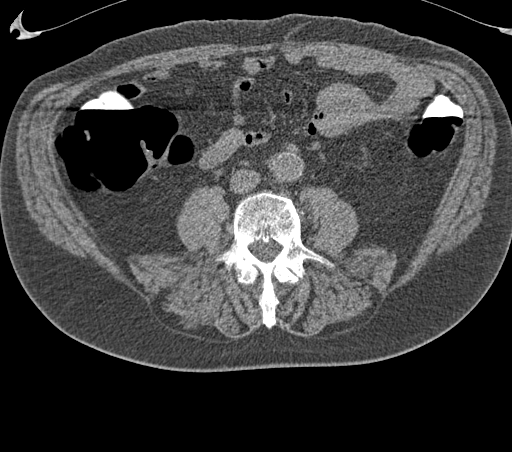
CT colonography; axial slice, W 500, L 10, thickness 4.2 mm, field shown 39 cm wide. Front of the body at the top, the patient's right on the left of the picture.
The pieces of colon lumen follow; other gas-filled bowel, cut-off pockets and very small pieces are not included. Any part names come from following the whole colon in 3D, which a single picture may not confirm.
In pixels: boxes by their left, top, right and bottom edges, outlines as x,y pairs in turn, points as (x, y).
The fluid lies against the front wall of the bowel, so the patient is prone (face down).
Level: about 1 cm above the top of the iliac crests. 3 separate pieces of colon lumen.
1. Colonic loop, on the patient's right: outline (107,93,121,97,132,111,150,108,166,112,176,126,157,157,144,138,138,139,145,166,129,185,110,187,97,171,81,166,76,169,96,183,94,187,83,187,71,177,68,165,72,164,59,145,63,145,68,128,79,131,85,143,92,140,90,128,78,125,77,116,87,103); 3.8 cm wide; fluid fills about 10%, tagged bright, near 750 HU, up to 14 mm deep, fluid at (l=83, t=93, r=131, b=111).
2. Colonic loop, on the patient's right: (l=170, t=137, r=191, b=161); 1.5 cm wide; no fluid.
3. Colonic loop, on the patient's left: outline (437,96,446,97,459,106,462,116,459,123,447,122,452,133,442,148,429,147,427,152,419,153,412,147,412,135,415,128,423,125,426,109); 2.2 cm wide; 35% of it is fluid, tagged bright, near 840 HU, up to 19 mm deep, fluid at (l=424, t=96, r=462, b=120).